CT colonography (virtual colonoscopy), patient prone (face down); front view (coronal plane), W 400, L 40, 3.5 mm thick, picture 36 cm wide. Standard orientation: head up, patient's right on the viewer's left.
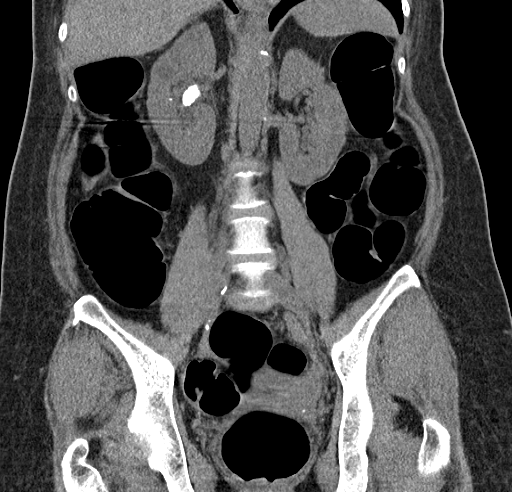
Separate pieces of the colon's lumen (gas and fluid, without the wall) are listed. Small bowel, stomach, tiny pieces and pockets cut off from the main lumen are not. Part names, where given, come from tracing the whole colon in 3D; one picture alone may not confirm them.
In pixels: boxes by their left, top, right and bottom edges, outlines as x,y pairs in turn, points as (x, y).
Colon lumen: 13 pieces.
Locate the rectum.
Near the midline, (l=224, t=415, r=307, b=480), 4.1 cm wide, filled with gas.
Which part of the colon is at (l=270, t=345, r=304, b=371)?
Sigmoid colon, 1.6 cm wide, gas only.
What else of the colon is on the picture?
Cecum near the ascending colon, on the patient's right, (l=72, t=192, r=164, b=304), 4.7 cm wide, no fluid.
Hepatic flexure, on the patient's right, (l=75, t=59, r=141, b=111), 3.2 cm wide, gas-filled, no fluid.
Transverse colon, on the patient's right, (l=86, t=150, r=100, b=169), 1.0 cm wide, gas-filled, no fluid.
Ascending colon near the hepatic flexure, on the patient's right, (l=107, t=123, r=148, b=174), 1.9 cm wide, gas only.
Ascending colon, on the patient's right, (l=123, t=173, r=170, b=207), 2.1 cm wide, gas-filled, no fluid.
Upper rectum or lowest sigmoid colon, near the midline, (l=211, t=313, r=270, b=366), 3.0 cm wide, gas-filled, no fluid.
Descending colon running into the left colic (splenic) flexure, on the patient's left, (l=332, t=33, r=392, b=136), 3.2 cm wide, filled with gas.
Descending colon, on the patient's left, (l=334, t=227, r=382, b=279), 2.4 cm wide, gas-filled, no fluid.
Descending colon, on the patient's left, (l=371, t=165, r=423, b=213), 3.0 cm wide, filled with gas.
Descending colon, on the patient's left, (l=375, t=223, r=401, b=260), 1.8 cm wide, gas only.
Descending colon, on the patient's left, (l=394, t=149, r=414, b=163), 1.0 cm wide, gas only.